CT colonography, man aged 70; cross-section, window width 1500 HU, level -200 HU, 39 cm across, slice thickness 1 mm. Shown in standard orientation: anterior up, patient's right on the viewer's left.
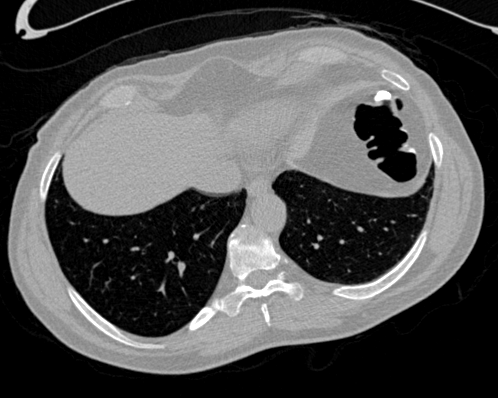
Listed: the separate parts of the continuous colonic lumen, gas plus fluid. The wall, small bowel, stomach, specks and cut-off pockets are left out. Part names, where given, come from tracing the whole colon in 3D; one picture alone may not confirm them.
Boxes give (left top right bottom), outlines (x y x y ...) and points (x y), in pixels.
Position: prone, as the fluid layers on the anterior side.
Height: about 18 cm above the iliac crests. One piece of colon lumen.
1. Left colic (splenic) flexure, on the patient's left: outline (379 91 388 92 391 97 375 103 374 106 387 106 391 115 401 123 398 129 406 134 405 141 397 150 406 153 407 149 413 149 415 174 407 180 398 181 382 170 378 165 385 157 371 158 368 155 378 148 377 145 367 146 375 136 371 134 362 139 354 128 357 107 361 104 369 106); 2.3 cm wide; 5% of it is fluid, contrast-tagged, about 1280 HU, fluid at (370 91 391 106) and (407 148 413 153).